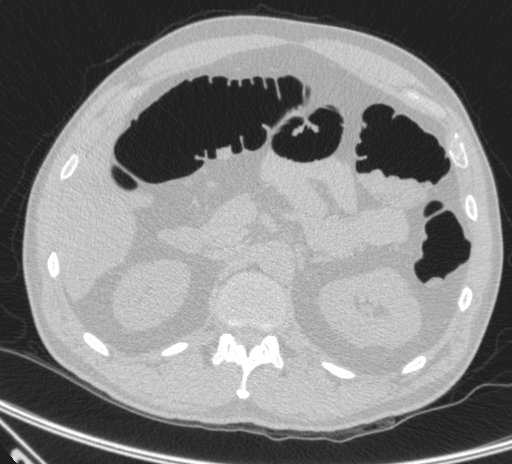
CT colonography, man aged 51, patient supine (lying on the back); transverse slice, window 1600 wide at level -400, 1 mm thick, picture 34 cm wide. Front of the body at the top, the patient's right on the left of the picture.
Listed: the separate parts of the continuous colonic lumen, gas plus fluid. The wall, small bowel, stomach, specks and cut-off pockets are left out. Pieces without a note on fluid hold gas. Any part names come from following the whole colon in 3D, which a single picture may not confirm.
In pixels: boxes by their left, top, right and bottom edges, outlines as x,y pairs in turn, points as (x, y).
The slice lies about 13 cm above the iliac crests. The open lumen of the colon shows in 5 places.
1. Ascending colon near the hepatic flexure, on the patient's right: (l=113, t=168, r=135, b=188); 0.7 cm wide.
2. Transverse colon running into the hepatic flexure, on the patient's right: outline (204,76,209,84,215,77,225,78,228,87,232,81,241,87,247,79,253,85,258,77,265,90,267,79,271,79,279,101,282,96,278,79,292,77,301,86,301,102,287,108,272,125,260,124,265,138,258,147,245,147,240,134,238,152,229,143,216,147,214,157,209,157,205,148,203,155,193,156,202,163,188,174,149,182,122,164,116,157,115,146,132,121,136,122,145,110,184,81); 4.6 cm wide.
3. Transverse colon, on the patient's left: outline (373,105,391,108,392,120,404,116,431,135,442,148,443,158,448,160,446,172,433,183,412,176,386,175,378,167,358,171,357,162,368,157,359,155,356,149,368,124,363,115); 3.8 cm wide.
4. Descending colon, on the patient's left: outline (447,211,455,218,463,238,469,243,468,256,442,277,434,275,423,281,418,276,415,265,424,257,423,244,428,238,426,224); 2.7 cm wide.
5. Descending colon, on the patient's left: (l=425, t=202, r=441, b=215); 0.6 cm wide.